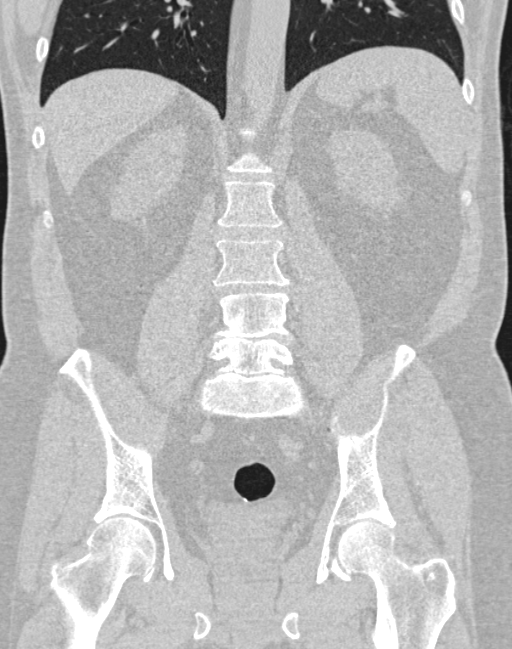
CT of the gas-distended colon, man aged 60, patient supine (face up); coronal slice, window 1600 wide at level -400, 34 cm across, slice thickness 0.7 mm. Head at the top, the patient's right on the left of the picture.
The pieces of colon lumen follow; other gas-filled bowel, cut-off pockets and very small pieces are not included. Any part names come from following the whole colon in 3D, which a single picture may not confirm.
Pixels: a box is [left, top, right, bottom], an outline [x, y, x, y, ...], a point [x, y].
One piece of colon lumen.
| Part | Side | Place | Width | Content |
| --- | --- | --- | --- | --- |
| colon | near the midline | [235, 463, 274, 500] | 2.1 cm | filled with gas |